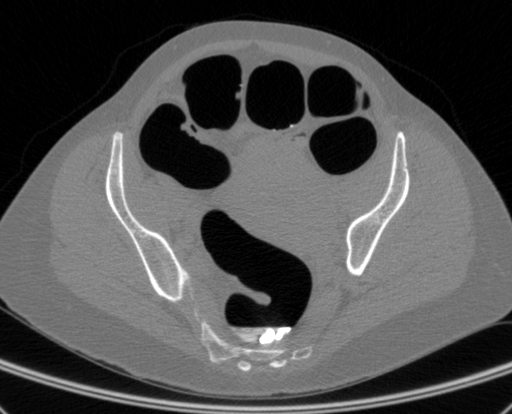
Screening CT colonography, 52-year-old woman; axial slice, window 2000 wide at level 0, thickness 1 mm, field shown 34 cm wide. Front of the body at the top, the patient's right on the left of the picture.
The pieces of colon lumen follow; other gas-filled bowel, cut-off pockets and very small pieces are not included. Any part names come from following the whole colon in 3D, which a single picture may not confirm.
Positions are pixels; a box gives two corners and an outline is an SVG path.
The fluid lies against the back wall of the bowel, so the patient is supine (lying on the back).
Level: about 7 cm below the top of the iliac crests. Colon lumen: 6 pieces.
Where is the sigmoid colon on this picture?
On the patient's right, outline M165 104L175 106L183 114L180 131L224 156L228 172L222 181L211 187L186 186L145 160L140 146L142 130L156 109Z, 3.0 cm wide, gas only; sigmoid colon near the rectum, near the midline, outline M212 211L222 212L246 233L290 254L307 269L310 289L306 304L280 339H268L263 344L258 340L245 341L229 331L226 308L233 295L246 297L265 308L272 297L247 285L216 262L206 247L201 228L204 217Z, 3.0 cm wide, 10% of it is fluid, contrast-tagged, about 800 HU, up to 14 mm deep, fluid at x1=228 y1=324 x2=291 y2=344; on the patient's left, x1=308 y1=66 x2=354 y2=116, 3.1 cm wide, gas only; on the patient's left, x1=310 y1=117 x2=375 y2=173, 3.3 cm wide, gas-filled, no fluid.
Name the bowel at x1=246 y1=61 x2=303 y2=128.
Transverse colon, 3.8 cm wide, gas only.
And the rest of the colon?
Transverse colon, near the midline, x1=183 y1=56 x2=240 y2=128, 3.3 cm wide, gas-filled, no fluid.
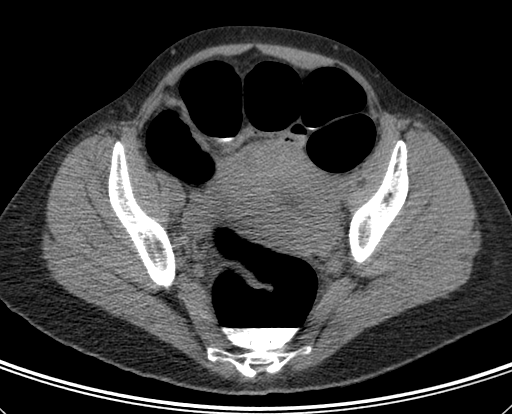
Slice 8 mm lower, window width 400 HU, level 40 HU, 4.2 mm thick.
The open lumen of the colon shows in 6 places.
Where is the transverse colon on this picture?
Near the midline, x1=181 y1=63 x2=240 y2=141, 3.4 cm wide, under 5% fluid, up to 5 mm deep, fluid at x1=209 y1=134 x2=230 y2=141; near the midline, x1=245 y1=63 x2=299 y2=129, 3.5 cm wide, filled with gas.
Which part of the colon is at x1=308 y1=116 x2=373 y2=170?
Sigmoid colon, 3.0 cm wide, no fluid.
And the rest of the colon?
Sigmoid colon, on the patient's right, outline M165 114L172 115L187 128L189 138L206 157L209 163L208 172L200 179H187L175 173L161 164L151 152L150 131L153 124Z, 2.7 cm wide, no fluid.
Upper rectum or lowest sigmoid colon, near the midline, outline M241 244L257 249L256 252L300 261L313 272L315 289L310 305L298 328L279 346H240L220 333L222 323L215 295L222 280L234 279L267 295L276 289V283L264 278L253 258L240 254Z, 3.7 cm wide, fluid fills about 20%, contrast-tagged, about 680 HU, up to 17 mm deep, fluid at x1=219 y1=324 x2=298 y2=349.
Sigmoid colon, on the patient's left, x1=303 y1=69 x2=364 y2=125, 3.1 cm wide, no fluid.
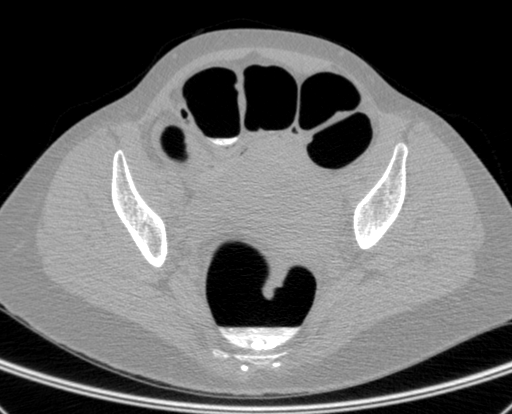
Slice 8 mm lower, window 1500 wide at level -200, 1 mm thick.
The open lumen of the colon shows in 6 places.
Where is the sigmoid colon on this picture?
On the patient's right, x1=162 y1=127 x2=183 y2=157, 1.3 cm wide, no fluid; on the patient's left, x1=299 y1=73 x2=359 y2=128, 2.8 cm wide, gas only; on the patient's left, x1=308 y1=113 x2=371 y2=167, 2.7 cm wide, gas only.
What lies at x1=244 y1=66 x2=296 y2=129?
Transverse colon, 3.3 cm wide, gas only.
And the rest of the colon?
Transverse colon, near the midline, x1=183 y1=68 x2=238 y2=144, 3.2 cm wide, fluid fills about 5%, tagged bright, near 480 HU, up to 7 mm deep, fluid at x1=208 y1=135 x2=237 y2=144.
Rectum near the sigmoid colon, near the midline, x1=207 y1=244 x2=315 y2=350, 3.7 cm wide, about 20% fluid, tagged bright, near 530 HU, up to 18 mm deep, fluid at x1=215 y1=324 x2=299 y2=350.